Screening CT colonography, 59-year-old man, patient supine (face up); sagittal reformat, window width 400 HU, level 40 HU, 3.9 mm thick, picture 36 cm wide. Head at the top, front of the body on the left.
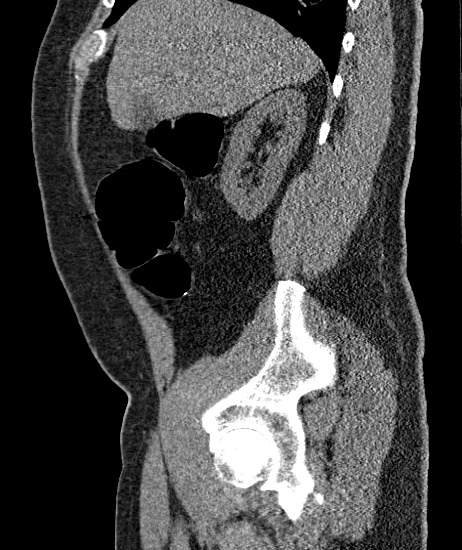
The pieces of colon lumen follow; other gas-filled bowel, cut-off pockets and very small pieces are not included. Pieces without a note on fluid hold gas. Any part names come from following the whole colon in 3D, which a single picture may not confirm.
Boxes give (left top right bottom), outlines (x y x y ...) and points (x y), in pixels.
The plane lies 7 cm right of the midline. The open lumen of the colon shows in 3 places.
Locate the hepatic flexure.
(156 115 222 174), 3.3 cm wide.
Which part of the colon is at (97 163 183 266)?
Cecum near the ascending colon, 5.2 cm wide.
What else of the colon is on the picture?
Cecum, (136 257 193 296), 3.0 cm wide, a trace of fluid.